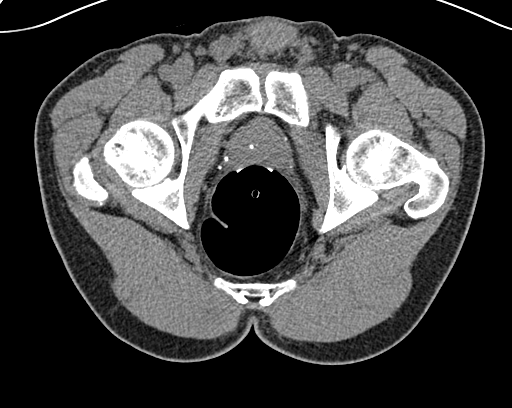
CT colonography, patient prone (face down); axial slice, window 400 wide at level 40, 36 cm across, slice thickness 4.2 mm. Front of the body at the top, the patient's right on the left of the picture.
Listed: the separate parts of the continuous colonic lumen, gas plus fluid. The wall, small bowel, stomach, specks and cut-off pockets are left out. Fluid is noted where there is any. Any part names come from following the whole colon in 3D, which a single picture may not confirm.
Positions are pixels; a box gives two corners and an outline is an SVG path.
Height: about 15 cm below the iliac crests. Colon lumen: one piece.
Rectum, near the midline, at x1=202 y1=167 x2=298 y2=274: 5.1 cm wide.